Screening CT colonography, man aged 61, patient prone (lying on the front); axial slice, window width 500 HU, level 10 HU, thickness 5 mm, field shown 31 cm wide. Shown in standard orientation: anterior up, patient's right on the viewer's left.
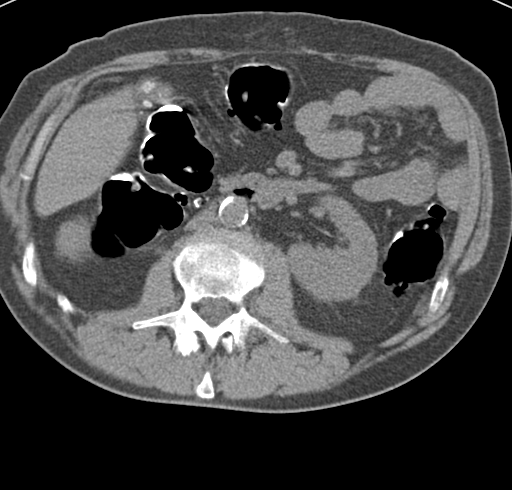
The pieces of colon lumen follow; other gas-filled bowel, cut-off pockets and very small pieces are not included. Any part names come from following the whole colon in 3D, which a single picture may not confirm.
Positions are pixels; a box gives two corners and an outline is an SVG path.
The slice lies about 5 cm above the top of the iliac crests. 5 separate pieces of colon lumen.
1. Ascending colon near the right colic (hepatic) flexure, on the patient's right: x1=96 y1=233 x2=118 y2=253; 1.0 cm wide; no fluid.
2. Right colic (hepatic) flexure running into the ascending colon, on the patient's right: outline M113 181L129 183L127 190L131 194L147 186L170 198L181 210V219L176 225L166 227L155 218L154 231L148 239L135 246L127 244L101 217L104 189Z; 2.7 cm wide; gas, with bright residue at its wall.
3. Transverse colon running into the right colic (hepatic) flexure, near the midline: outline M159 113H183L196 144L209 153L211 164L208 167L187 163L180 169L183 175L208 176L209 183L204 189H189L172 180L162 170L156 169L153 172L145 167V164L155 163L157 159L153 152L146 149L147 142L169 133L165 127L151 128L153 118Z; 2.1 cm wide; gas-filled; some tagged residue lies along the wall.
4. Transverse colon, on the patient's left: outline M263 67L276 72L285 86L284 99H277L272 103L280 115L275 121L269 122L260 113L252 112L248 115L252 122L247 121L235 107L230 95L239 100L242 107H245L249 101L250 89L248 86H237L233 82V77L245 68Z; 2.0 cm wide; gas, with bright residue at its wall.
5. Descending colon, on the patient's left: x1=391 y1=232 x2=441 y2=280; 2.5 cm wide; gas-filled; some tagged residue lies along the wall.